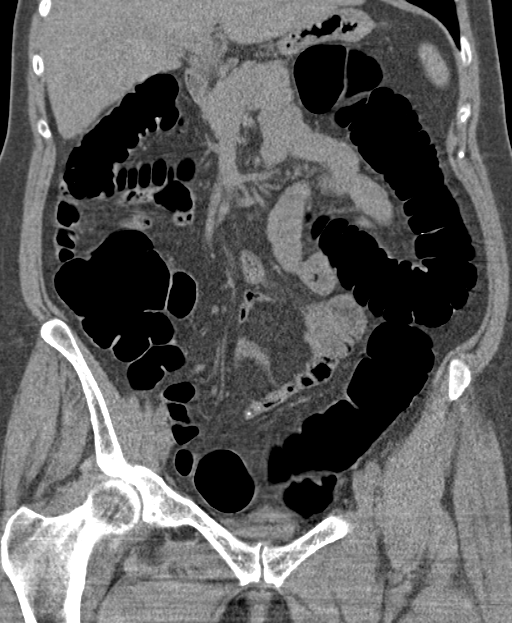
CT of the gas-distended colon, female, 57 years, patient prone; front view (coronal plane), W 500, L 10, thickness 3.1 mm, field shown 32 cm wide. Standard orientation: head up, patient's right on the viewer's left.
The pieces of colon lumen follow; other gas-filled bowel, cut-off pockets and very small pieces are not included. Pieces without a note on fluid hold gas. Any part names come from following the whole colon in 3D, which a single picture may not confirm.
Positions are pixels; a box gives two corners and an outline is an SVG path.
The open lumen of the colon shows in 10 places.
1. Cecum, on the patient's right: outline M134 232L144 235L150 243L140 254L144 257L155 252L167 271L162 306L144 307L141 312L164 317L170 337L165 342H154L148 334L144 350L130 360H123L115 351L123 335L116 333L106 347L95 341L83 323L87 316L78 314L61 296L56 276L68 262H88L102 244Z; 4.5 cm wide.
2. Transverse colon running into the hepatic flexure, on the patient's right: outline M156 75H169L176 84L171 104L177 113L173 123L162 127L164 115H154L155 126L150 128L146 124L142 131L136 132L134 144L123 147L124 158L109 161L111 187L100 188L96 195L86 192L76 196L70 185L77 184V180L65 178L67 171L77 168L68 164L73 152L103 119L114 117L125 97L137 95V87Z; 2.2 cm wide.
3. Transverse colon, on the patient's right: x1=153 y1=162 x2=164 y2=182; 0.7 cm wide.
4. Sigmoid colon, near the midline: x1=196 y1=452 x2=252 y2=511; 3.1 cm wide.
5. Sigmoid colon, near the midline: x1=272 y1=454 x2=287 y2=479; 0.9 cm wide.
6. Sigmoid colon near the descending colon, on the patient's left: outline M385 324L407 326L428 340L432 361L424 371L420 388L348 465L316 466L310 460L294 470L287 448L293 440L302 442L310 418L325 417L340 402L347 403L364 418L367 416L350 396L349 389L361 362L375 358L368 352V345L374 331Z; 3.6 cm wide.
7. Sigmoid colon, on the patient's left: outline M332 478H334V480L331 488L327 491L326 502L322 508L306 509L293 506L288 502L287 495L293 485L296 487H301L305 484V482H309L312 486L325 490L327 482L331 481Z; 1.5 cm wide.
8. Left colic (splenic) flexure, on the patient's left: x1=295 y1=46 x2=344 y2=112; 2.7 cm wide.
9. Transverse colon near the left colic (splenic) flexure, on the patient's left: outline M379 88L390 92L389 99L407 102L404 116H416L414 133H425L434 151L439 186L453 202L470 247L465 261L473 283L463 287L461 305L447 302L450 314L440 324L417 321L414 309L408 321L385 318V305L375 314L372 297L358 300L357 284L343 283L320 243L327 226L341 220L345 224L333 246L353 226L396 266L407 262L410 271L428 274L424 261L443 257L419 256L418 238L456 224L415 232L410 220L418 214H408L405 206L423 193L402 199L388 173L373 167L353 141L355 118L339 121L340 111L362 101L368 105Z; 3.5 cm wide.
10. Left colic (splenic) flexure, on the patient's left: x1=360 y1=60 x2=379 y2=87; 1.1 cm wide.